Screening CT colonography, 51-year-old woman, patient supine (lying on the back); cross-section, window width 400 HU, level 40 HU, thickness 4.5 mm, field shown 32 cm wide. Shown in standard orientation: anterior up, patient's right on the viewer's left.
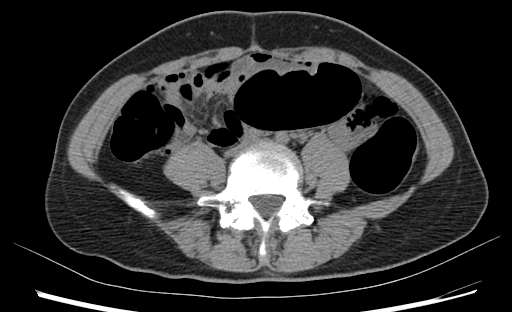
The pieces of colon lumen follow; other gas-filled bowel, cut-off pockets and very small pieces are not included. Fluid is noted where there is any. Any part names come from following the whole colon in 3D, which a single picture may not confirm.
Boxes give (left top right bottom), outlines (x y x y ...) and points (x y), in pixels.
The slice lies at the iliac crests. 4 separate pieces of colon lumen.
1. Ascending colon, on the patient's right: outline (140 93 150 94 155 99 160 112 169 121 170 128 168 132 165 132 161 125 162 121 156 118 151 133 154 145 138 157 129 160 115 153 112 139 119 119 137 126 147 118 123 112 125 106); 2.1 cm wide.
2. Sigmoid colon, near the midline: (236 64 359 129); 3.3 cm wide.
3. Descending colon, on the patient's left: (351 119 414 191); 3.2 cm wide.
4. Transverse colon, on the patient's left: (377 99 389 113); 0.7 cm wide.